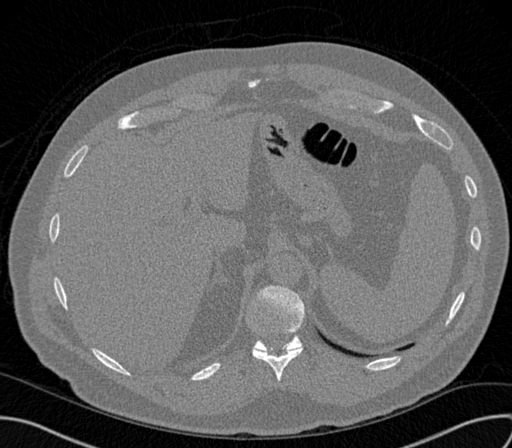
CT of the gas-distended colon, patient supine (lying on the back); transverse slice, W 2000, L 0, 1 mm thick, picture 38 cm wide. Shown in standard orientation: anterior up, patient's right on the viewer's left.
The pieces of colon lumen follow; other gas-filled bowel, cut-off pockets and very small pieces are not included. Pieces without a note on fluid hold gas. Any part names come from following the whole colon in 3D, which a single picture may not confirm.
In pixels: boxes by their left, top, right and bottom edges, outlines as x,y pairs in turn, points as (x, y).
Level: about 16 cm above the iliac crests. 2 separate pieces of colon lumen.
Left colic (splenic) flexure, on the patient's left, at outline (319,123,323,123,327,126,327,129,319,138,319,142,322,142,331,130,340,134,332,148,333,151,338,148,343,139,346,142,340,158,336,163,330,163,317,158,305,147,303,139,307,131): 1.4 cm wide. Left colic (splenic) flexure, on the patient's left, at (l=342, t=143, r=355, b=165): 0.7 cm wide.